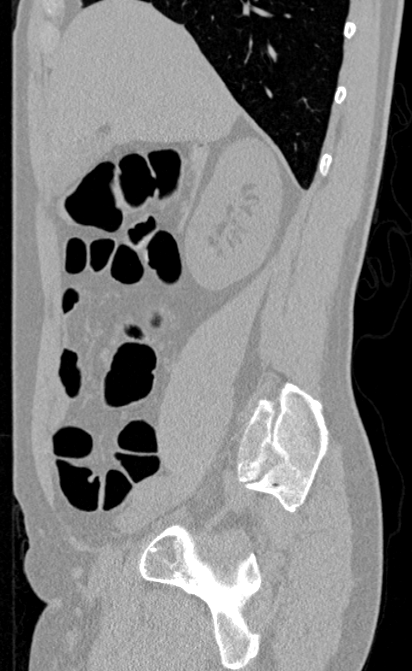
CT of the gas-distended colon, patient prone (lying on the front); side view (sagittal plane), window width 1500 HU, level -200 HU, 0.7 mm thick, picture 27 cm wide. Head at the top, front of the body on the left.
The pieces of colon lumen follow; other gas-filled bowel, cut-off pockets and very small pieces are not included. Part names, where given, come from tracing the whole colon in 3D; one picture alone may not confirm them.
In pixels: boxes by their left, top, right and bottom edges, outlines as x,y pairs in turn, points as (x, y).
The plane lies 6 cm right of the midline. 2 separate pieces of colon lumen.
1. Transverse colon: outline (107,161,113,165,108,186,114,206,121,213,118,227,111,232,93,224,77,222,65,205,67,198,76,191,83,178,96,166); 2.8 cm wide; filled with gas.
2. Transverse colon running into the right colic (hepatic) flexure: (l=119, t=149, r=179, b=205); 2.1 cm wide; gas-filled, no fluid.